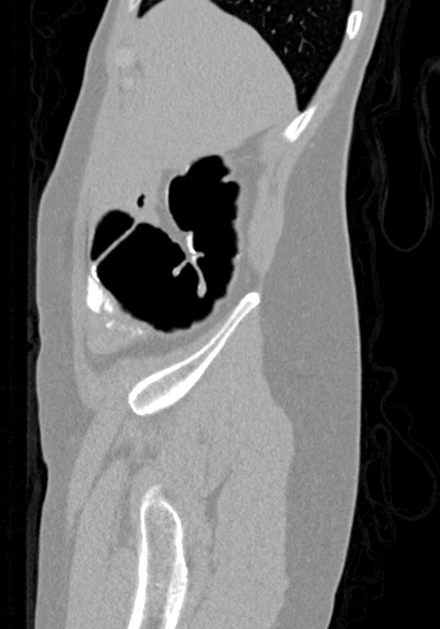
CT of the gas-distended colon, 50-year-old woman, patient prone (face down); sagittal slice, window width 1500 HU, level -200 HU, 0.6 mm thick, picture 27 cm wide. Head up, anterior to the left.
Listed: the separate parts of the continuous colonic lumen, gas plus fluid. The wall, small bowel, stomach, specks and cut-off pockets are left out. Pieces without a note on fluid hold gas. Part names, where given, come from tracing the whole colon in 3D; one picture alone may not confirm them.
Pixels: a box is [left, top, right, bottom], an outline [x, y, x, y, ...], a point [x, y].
The plane lies 10 cm right of the midline. 2 separate pieces of colon lumen.
Ascending colon near the hepatic flexure at outline [211, 156, 219, 157, 227, 170, 219, 181, 238, 186, 233, 203, 235, 216, 230, 220, 236, 250, 230, 258, 232, 270, 222, 296, 214, 298, 204, 317, 188, 326, 162, 330, 124, 309, 100, 279, 89, 279, 91, 267, 98, 266, 137, 225, 148, 224, 166, 233, 184, 255, 172, 267, 171, 275, 178, 276, 189, 263, 197, 276, 196, 294, 203, 298, 206, 280, 192, 258, 203, 258, 205, 253, 190, 252, 187, 237, 194, 232, 180, 228, 165, 195, 174, 178, 184, 177, 198, 160]: 4.1 cm wide, under 5% fluid, contrast-tagged, about 560 HU, up to 6 mm deep, fluid at [187, 235, 195, 252] and [89, 266, 99, 279]. Cecum-ascending junction at outline [112, 211, 124, 212, 132, 219, 132, 223, 129, 228, 125, 229, 122, 234, 114, 239, 96, 258, 92, 258, 91, 253, 98, 225, 104, 217]: 1.5 cm wide.